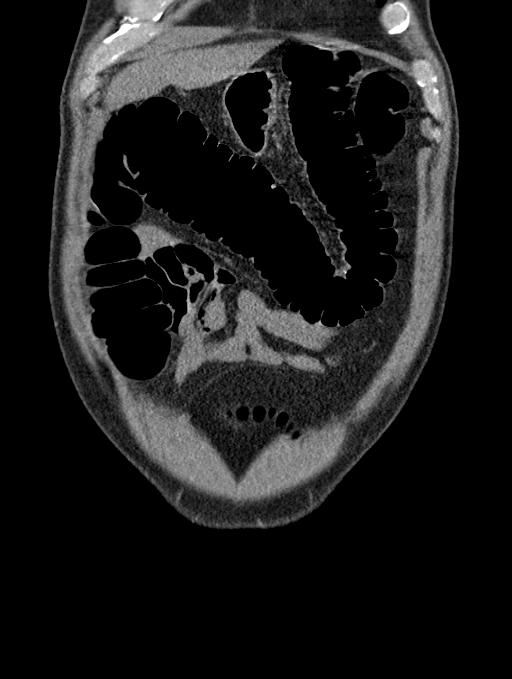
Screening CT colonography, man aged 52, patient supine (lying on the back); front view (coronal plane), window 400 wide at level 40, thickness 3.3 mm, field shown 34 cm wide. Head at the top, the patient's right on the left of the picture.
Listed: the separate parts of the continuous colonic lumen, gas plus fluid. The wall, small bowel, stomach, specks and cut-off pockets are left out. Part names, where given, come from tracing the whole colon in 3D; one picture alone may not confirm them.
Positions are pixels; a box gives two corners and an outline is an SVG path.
5 separate pieces of colon lumen.
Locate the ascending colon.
On the patient's right, x1=87 y1=228 x2=138 y2=262, 2.1 cm wide, filled with gas; ascending colon near the cecum, on the patient's right, x1=89 y1=262 x2=144 y2=284, 1.2 cm wide, filled with gas.
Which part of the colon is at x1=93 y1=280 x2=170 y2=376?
Cecum near the ascending colon, 3.5 cm wide, gas-filled, no fluid.
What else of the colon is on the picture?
Transverse colon running into the right colic (hepatic) flexure, across the midline, outline M303 47L329 53L345 75V82L317 89L333 95L347 91L344 107L330 112L339 115L336 123L351 114L354 142L343 149L366 150L361 159L373 164L363 172L374 176L365 180L379 184L369 195H385V205L372 213L391 218L376 230H391L396 237L391 251L377 252L394 263L388 279L372 276L380 301L368 308L359 303L361 315L345 323L337 317L330 325L323 322L324 308L309 320L301 307H291L292 298L281 301L279 287L270 284L253 254L233 249L223 235L209 237L194 227V218L174 219L169 209L153 206L149 191H140L141 169L132 170L123 150L119 164L132 185L119 177L110 180L134 193L138 213L117 223L94 198L112 119L126 107L137 113L149 100H167L177 109L175 124L186 113L196 118L205 132L201 147L213 137L216 149L229 150L227 163L234 156L238 162L249 157L250 171L259 167L268 174L269 189L281 190L312 227L332 268L330 277L347 284L354 267L346 257L345 230L312 183L294 131V82L284 60Z, 4.9 cm wide, gas-filled, no fluid.
Descending colon running into the splenic flexure, on the patient's left, x1=356 y1=75 x2=406 y2=150, 2.2 cm wide, gas only.